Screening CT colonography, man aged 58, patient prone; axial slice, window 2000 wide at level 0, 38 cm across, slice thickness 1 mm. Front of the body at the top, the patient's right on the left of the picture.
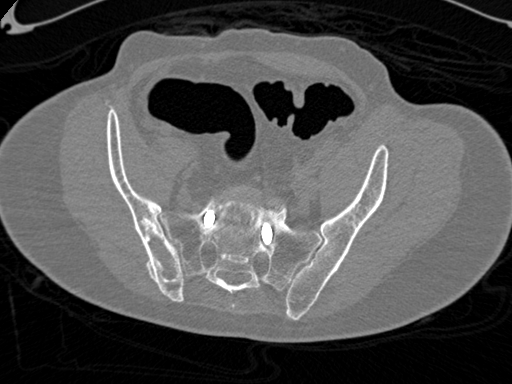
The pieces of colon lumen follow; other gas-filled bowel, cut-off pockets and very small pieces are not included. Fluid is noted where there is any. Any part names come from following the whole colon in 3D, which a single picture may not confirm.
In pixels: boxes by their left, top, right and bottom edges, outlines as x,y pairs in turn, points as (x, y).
Level: about 8 cm below the top of the iliac crests. Colon lumen: 2 pieces.
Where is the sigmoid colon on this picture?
On the patient's right, outline (164,79,218,84,242,97,254,123,254,138,247,152,239,158,227,152,225,145,231,137,227,130,191,132,153,115,149,110,149,95), 3.6 cm wide; sigmoid colon near the descending colon, on the patient's left, outline (262,82,270,85,281,82,283,88,291,93,292,104,297,109,304,106,308,87,318,83,325,87,333,85,351,100,353,108,334,120,328,119,316,133,302,138,293,131,293,112,281,126,276,116,270,120,268,118,254,95,255,86), 2.5 cm wide.
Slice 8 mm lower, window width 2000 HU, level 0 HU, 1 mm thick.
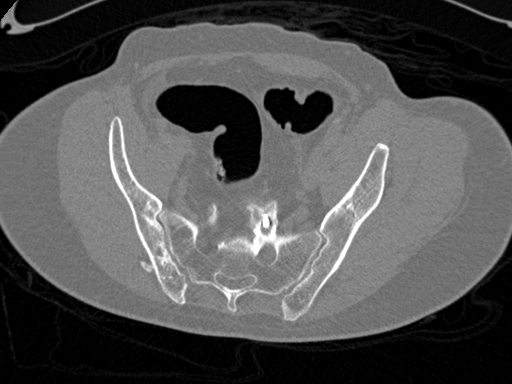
The open lumen of the colon shows in 2 places.
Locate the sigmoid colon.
Sigmoid colon near the rectum, near the midline, outline (185,85,224,87,241,94,254,106,260,143,253,173,232,180,227,177,223,160,214,151,217,137,227,130,223,123,196,132,162,114,157,106,159,97,170,88), 3.4 cm wide; on the patient's left, outline (286,88,293,91,293,99,299,105,303,105,308,96,317,91,328,95,332,103,331,111,308,131,292,130,289,120,284,123,283,128,265,107,264,100,268,91), 2.0 cm wide.
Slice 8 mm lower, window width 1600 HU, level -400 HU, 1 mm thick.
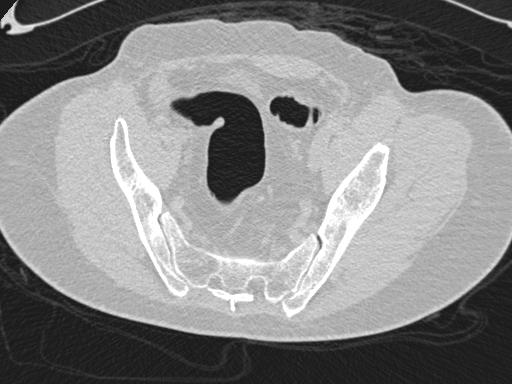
2 separate pieces of colon lumen.
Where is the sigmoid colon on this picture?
Sigmoid colon near the rectum, near the midline, outline (211,92,240,95,250,101,258,112,263,133,261,177,229,200,216,196,207,177,210,139,225,124,225,119,219,115,209,124,196,124,173,106,176,101), 4.1 cm wide; on the patient's left, (l=270, t=97, r=307, b=126), 1.6 cm wide.